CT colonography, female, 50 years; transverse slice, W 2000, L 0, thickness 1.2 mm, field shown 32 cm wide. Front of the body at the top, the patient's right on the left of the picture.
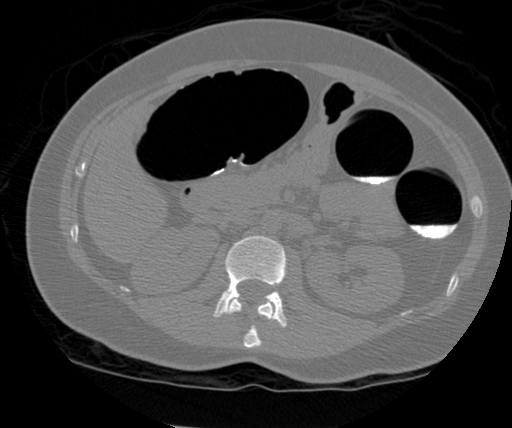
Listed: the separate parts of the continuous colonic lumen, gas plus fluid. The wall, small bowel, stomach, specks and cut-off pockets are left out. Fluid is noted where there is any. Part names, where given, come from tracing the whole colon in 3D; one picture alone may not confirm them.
Boxes give (left top right bottom), outlines (x y x y ...) and points (x y), in pixels.
The fluid lies against the back wall of the bowel, so the patient is supine (lying on the back).
Height: about 9 cm above the iliac crests. 3 separate pieces of colon lumen.
| Part | Side | Place | Width | Content |
| --- | --- | --- | --- | --- |
| right colic (hepatic) flexure running into the ascending colon | near the midline | (137 69 308 180) | 5.3 cm | gas-filled; some tagged residue lies along the wall |
| transverse colon | on the patient's left | (336 110 412 184) | 4.2 cm | 5% of it is fluid, contrast-tagged, about 1140 HU, up to 6 mm deep, fluid at (353 175 392 184) |
| descending colon near the splenic flexure | on the patient's left | (396 171 461 238) | 3.7 cm | 15% of it is fluid, tagged bright, near 1240 HU, up to 11 mm deep, fluid at (410 222 456 238) |